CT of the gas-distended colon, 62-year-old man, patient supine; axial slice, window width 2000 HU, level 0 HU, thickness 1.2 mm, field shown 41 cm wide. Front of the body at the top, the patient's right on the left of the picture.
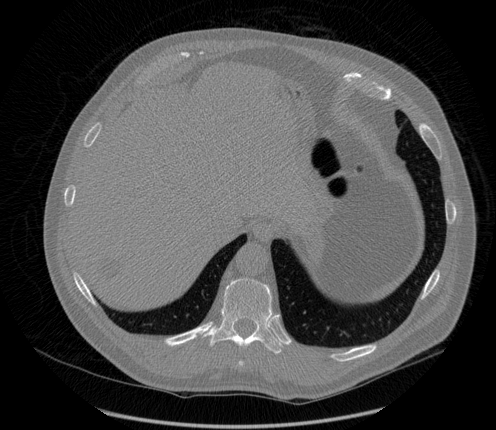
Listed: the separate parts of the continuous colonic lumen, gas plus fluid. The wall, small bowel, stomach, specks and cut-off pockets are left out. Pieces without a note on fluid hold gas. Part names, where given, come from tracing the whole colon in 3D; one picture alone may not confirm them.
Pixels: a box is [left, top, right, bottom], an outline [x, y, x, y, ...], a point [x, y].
Level: about 20 cm above the iliac crests. Colon lumen: 2 pieces.
Splenic flexure running into the transverse colon, on the patient's left, at outline [324, 140, 329, 143, 330, 147, 334, 152, 334, 158, 338, 164, 338, 169, 326, 176, 324, 174, 321, 174, 319, 167, 314, 166, 315, 164, 313, 163, 312, 154, 315, 151, 314, 149, 317, 145]: 1.8 cm wide. Splenic flexure, on the patient's left, at [329, 178, 345, 195]: 1.2 cm wide.